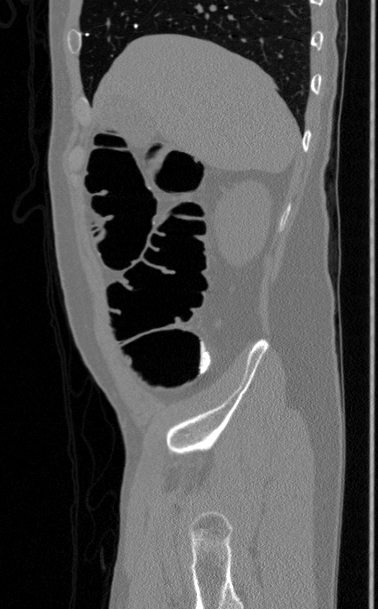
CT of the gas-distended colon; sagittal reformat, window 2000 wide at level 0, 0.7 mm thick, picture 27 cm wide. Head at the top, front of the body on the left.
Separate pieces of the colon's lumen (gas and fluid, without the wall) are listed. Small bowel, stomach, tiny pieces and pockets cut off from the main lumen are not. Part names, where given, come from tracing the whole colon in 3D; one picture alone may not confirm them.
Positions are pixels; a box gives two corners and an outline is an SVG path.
Position: supine (lying on the back), as the fluid layers on the posterior side.
The plane lies 10 cm right of the midline. The open lumen of the colon shows in 6 places.
1. Transverse colon: outline M98 148L128 152L155 200L143 248L128 266L120 269L105 263L98 246L107 234L106 222L115 216L112 213L103 216L92 206L93 196H105L109 191L102 188L90 192L85 183L91 153Z; 3.0 cm wide; gas-filled, no fluid.
2. Transverse colon: x1=95 y1=134 x2=125 y2=146; 0.8 cm wide; no fluid.
3. Stretch from the ascending colon to the cecum: outline M171 215L204 224V233L192 235L203 247L205 267L199 272L206 288L199 292L201 303L188 309L191 315L186 320L174 316L171 323L118 340L110 313L119 316L122 311L110 307L107 289L119 283L134 291L124 274L140 261L164 275L176 273L144 255L148 248L160 250L151 238L153 234L166 235L158 228Z; 3.4 cm wide; gas-filled, no fluid.
4. Cecum: x1=122 y1=329 x2=211 y2=386; 3.9 cm wide; about 10% fluid, contrast-tagged, about 950 HU, up to 11 mm deep, fluid at x1=197 y1=341 x2=211 y2=375.
5. Hepatic flexure: x1=156 y1=151 x2=203 y2=191; 2.5 cm wide; filled with gas.
6. Ascending colon near the hepatic flexure: x1=172 y1=203 x2=202 y2=215; 0.8 cm wide; gas-filled, no fluid.